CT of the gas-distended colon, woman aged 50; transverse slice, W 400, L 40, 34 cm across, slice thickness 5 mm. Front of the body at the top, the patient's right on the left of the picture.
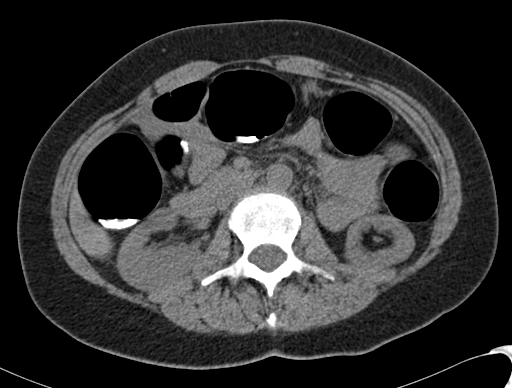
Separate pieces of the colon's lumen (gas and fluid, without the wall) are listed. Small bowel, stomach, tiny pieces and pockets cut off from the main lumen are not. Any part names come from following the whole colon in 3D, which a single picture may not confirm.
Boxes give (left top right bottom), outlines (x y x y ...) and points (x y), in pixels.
The fluid lies against the back wall of the bowel, so the patient is supine (face up).
Height: about 9 cm above the top of the iliac crests. 4 separate pieces of colon lumen.
Right colic (hepatic) flexure running into the cecum-ascending junction, on the patient's right, at (79 135 159 228): 5.2 cm wide, fluid fills about 5%, tagged (380 HU), up to 9 mm deep, fluid at (97 216 140 228). Transverse colon, near the midline, at (208 71 284 142): 4.3 cm wide, a little fluid, tagged bright, near 710 HU, up to 6 mm deep, fluid at (237 134 261 142). Transverse colon near the left colic (splenic) flexure, on the patient's left, at (325 94 390 153): 3.7 cm wide, gas only. Descending colon near the left colic (splenic) flexure, on the patient's left, at (385 163 437 219): 3.2 cm wide, gas-filled, no fluid.